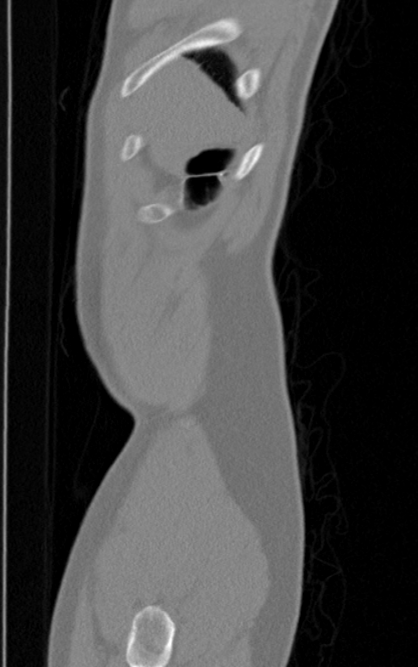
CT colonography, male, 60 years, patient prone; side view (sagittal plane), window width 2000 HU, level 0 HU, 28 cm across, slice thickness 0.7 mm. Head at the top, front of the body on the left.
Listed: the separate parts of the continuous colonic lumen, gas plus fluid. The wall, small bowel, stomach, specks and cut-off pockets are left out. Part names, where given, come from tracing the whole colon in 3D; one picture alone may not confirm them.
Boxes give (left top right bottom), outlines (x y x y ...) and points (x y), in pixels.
The plane lies 14 cm right of the midline. 2 separate pieces of colon lumen.
1. Right colic (hepatic) flexure: (187 149 230 174); 1.4 cm wide; filled with gas.
2. Right colic (hepatic) flexure running into the ascending colon: (188 176 217 203); 1.2 cm wide; filled with gas.